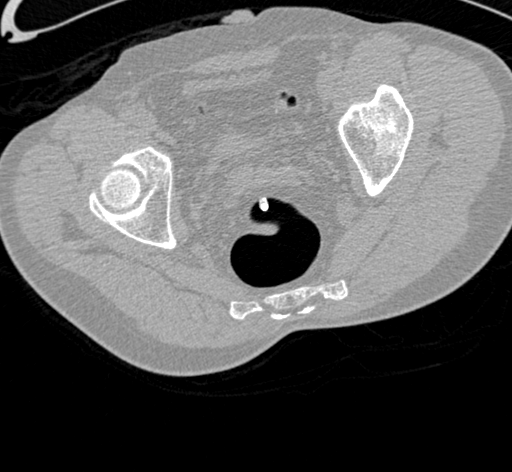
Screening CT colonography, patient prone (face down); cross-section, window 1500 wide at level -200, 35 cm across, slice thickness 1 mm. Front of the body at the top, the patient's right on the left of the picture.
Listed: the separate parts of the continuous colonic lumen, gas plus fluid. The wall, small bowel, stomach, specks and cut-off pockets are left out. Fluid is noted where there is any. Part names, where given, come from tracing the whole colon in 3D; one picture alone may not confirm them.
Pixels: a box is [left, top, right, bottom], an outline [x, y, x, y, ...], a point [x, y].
Level: about 12 cm below the top of the iliac crests. One piece of colon lumen.
| Part | Side | Place | Width | Content |
| --- | --- | --- | --- | --- |
| rectum | near the midline | outline [268, 199, 288, 204, 296, 214, 310, 221, 317, 229, 319, 244, 300, 275, 275, 285, 255, 286, 236, 273, 231, 251, 243, 236, 272, 236, 280, 230, 278, 220, 252, 218, 256, 203, 261, 211, 268, 211] | 3.5 cm | gas, with bright residue at its wall |
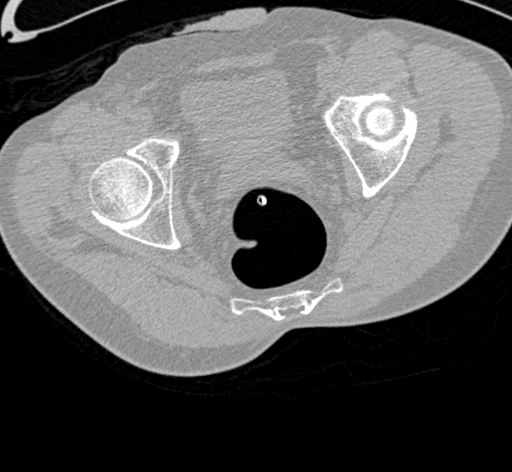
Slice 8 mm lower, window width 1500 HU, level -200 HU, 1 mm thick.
The open lumen of the colon shows in one place.
| Part | Side | Place | Width |
| --- | --- | --- | --- |
| rectum | near the midline | [232, 189, 325, 287] | 4.6 cm |
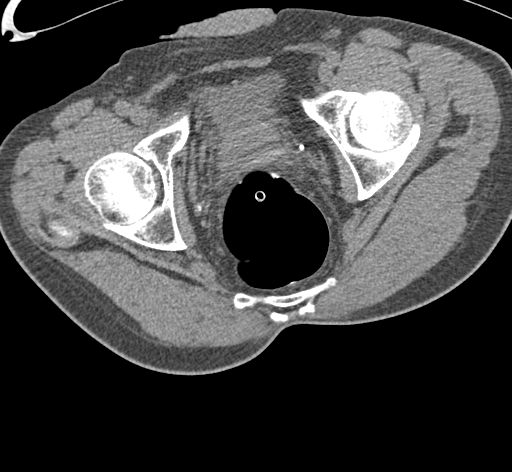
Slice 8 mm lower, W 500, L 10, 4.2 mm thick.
The open lumen of the colon shows in one place.
| Part | Side | Place | Width |
| --- | --- | --- | --- |
| rectum | near the midline | [224, 174, 327, 287] | 5.5 cm |